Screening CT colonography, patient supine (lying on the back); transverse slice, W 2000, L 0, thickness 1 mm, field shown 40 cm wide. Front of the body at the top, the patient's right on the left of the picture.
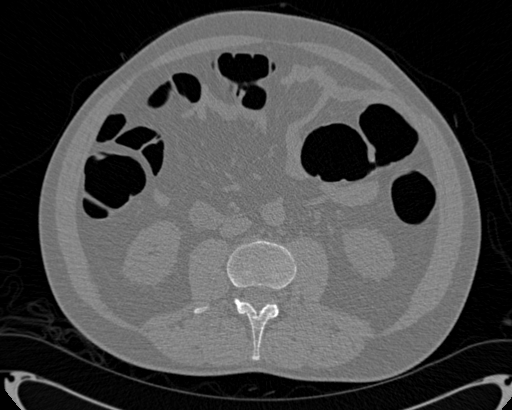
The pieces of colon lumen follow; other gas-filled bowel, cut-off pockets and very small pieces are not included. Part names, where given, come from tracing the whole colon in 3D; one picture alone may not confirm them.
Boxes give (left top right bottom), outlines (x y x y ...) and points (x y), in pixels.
Level: about 6 cm above the iliac crests. The open lumen of the colon shows in 7 places.
Ascending colon, on the patient's right, at outline (84 199 105 210 106 216 93 217 88 214 83 205): 0.9 cm wide, gas only. Ascending colon, on the patient's right, at (85 154 145 207): 3.5 cm wide, no fluid. Transverse colon, near the midline, at (218 53 267 87): 2.1 cm wide, gas-filled, no fluid. Transverse colon, near the midline, at (242 85 265 108): 1.6 cm wide, filled with gas. Sigmoid colon, on the patient's left, at (301 124 374 181): 4.2 cm wide, filled with gas. Sigmoid colon, on the patient's left, at outline (374 104 385 105 392 109 417 135 417 140 408 154 383 165 376 164 376 148 359 122 361 114): 3.2 cm wide, no fluid. Descending colon, on the patient's left, at (392 172 434 223): 3.3 cm wide, gas only.